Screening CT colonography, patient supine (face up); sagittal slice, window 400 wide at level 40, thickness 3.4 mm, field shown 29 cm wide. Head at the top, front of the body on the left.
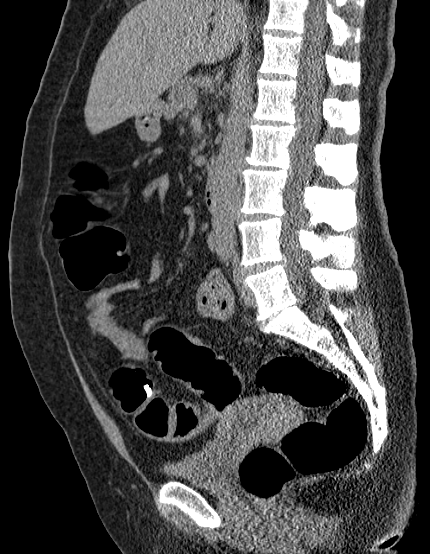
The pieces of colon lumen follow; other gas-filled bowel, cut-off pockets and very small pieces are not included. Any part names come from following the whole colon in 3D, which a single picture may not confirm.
In pixels: boxes by their left, top, right and bottom edges, outlines as x,y pairs in turn, points as (x, y).
The plane lies in the midline. The open lumen of the colon shows in 9 places.
Transverse colon at (l=54, t=198, r=90, b=235): 1.8 cm wide, gas-filled, no fluid. Transverse colon at (l=60, t=229, r=124, b=288): 3.1 cm wide, no fluid. Sigmoid colon at (l=115, t=370, r=149, b=409): 1.9 cm wide, gas only. Sigmoid colon at (l=137, t=400, r=166, b=434): 1.5 cm wide, gas-filled, no fluid. Sigmoid colon at outline (161,330,179,333,196,348,209,350,214,362,225,363,231,379,237,383,236,395,226,404,216,404,205,398,206,390,203,387,193,386,191,377,184,379,181,375,166,371,163,358,156,358,160,348,149,347,155,333): 2.3 cm wide, gas only. Sigmoid colon at outline (182,405,186,412,190,409,191,414,195,418,195,423,193,426,190,426,186,431,181,433,177,431,179,420,177,408,178,406): 1.0 cm wide, no fluid. Rectum at (l=241, t=450, r=293, b=494): 2.7 cm wide, gas-filled, no fluid. Sigmoid colon at outline (278,358,300,359,312,368,331,375,343,387,341,394,325,404,308,405,306,402,303,404,292,393,268,389,262,377,260,383,258,382,258,374): 2.4 cm wide, gas-filled, no fluid. Rectum near the sigmoid colon at outline (351,400,364,419,360,449,347,462,332,469,299,470,283,449,284,441,304,425,326,427,330,415): 3.1 cm wide, filled with gas.